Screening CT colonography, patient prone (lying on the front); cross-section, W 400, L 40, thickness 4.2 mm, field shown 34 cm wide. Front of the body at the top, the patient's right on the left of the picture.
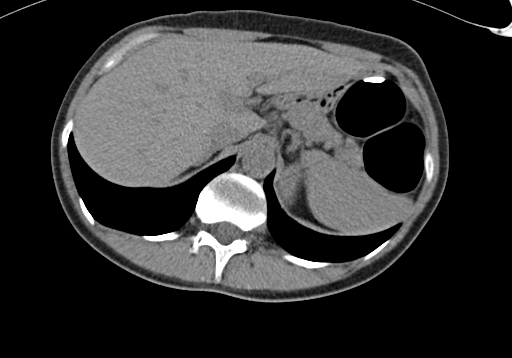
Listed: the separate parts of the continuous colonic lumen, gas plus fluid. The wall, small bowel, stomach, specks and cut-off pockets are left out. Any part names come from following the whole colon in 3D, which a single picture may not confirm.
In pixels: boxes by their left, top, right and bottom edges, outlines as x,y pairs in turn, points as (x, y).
The slice lies about 12 cm above the iliac crests. 2 separate pieces of colon lumen.
1. Left colic (splenic) flexure, on the patient's left: (l=337, t=77, r=403, b=135); 3.3 cm wide; fluid fills about 5%, tagged (1040 HU), up to 5 mm deep, fluid at (l=363, t=77, r=384, b=83).
2. Descending colon near the left colic (splenic) flexure, on the patient's left: (l=364, t=126, r=423, b=190); 3.5 cm wide; no fluid.